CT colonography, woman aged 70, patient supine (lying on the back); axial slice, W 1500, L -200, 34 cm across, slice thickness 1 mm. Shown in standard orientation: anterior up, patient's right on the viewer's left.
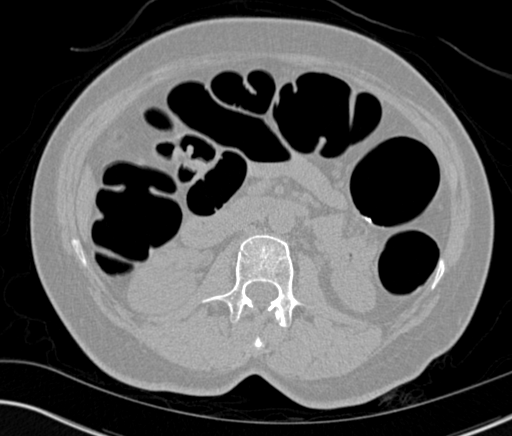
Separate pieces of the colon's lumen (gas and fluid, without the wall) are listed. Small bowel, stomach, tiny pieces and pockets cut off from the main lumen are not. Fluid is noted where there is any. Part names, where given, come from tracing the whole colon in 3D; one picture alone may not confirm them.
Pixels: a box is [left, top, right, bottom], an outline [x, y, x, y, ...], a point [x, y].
Level: about 9 cm above the top of the iliac crests. Colon lumen: 5 pieces.
Ascending colon near the right colic (hepatic) flexure, on the patient's right, at [92, 163, 181, 260]: 4.0 cm wide. Ascending colon, on the patient's right, at outline [96, 254, 106, 257, 108, 259, 128, 264, 130, 265, 130, 267, 122, 272, 106, 272, 97, 261]: 0.9 cm wide. Transverse colon, on the patient's left, at [273, 73, 380, 156]: 3.7 cm wide. Transverse colon, on the patient's left, at [350, 137, 439, 225]: 5.2 cm wide, a trace of fluid. Descending colon, on the patient's left, at [379, 231, 438, 293]: 3.5 cm wide.
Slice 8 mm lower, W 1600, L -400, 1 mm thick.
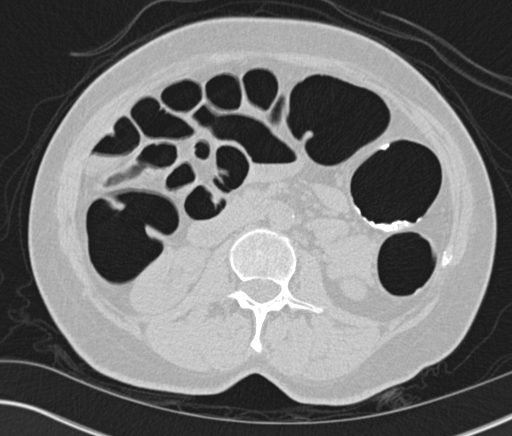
The open lumen of the colon shows in 4 places.
Ascending colon, on the patient's right, at [87, 192, 177, 282]: 4.0 cm wide. Transverse colon, on the patient's left, at [287, 75, 389, 164]: 4.4 cm wide. Transverse colon, on the patient's left, at [351, 140, 440, 230]: 5.0 cm wide, fluid fills about 5%, tagged (690 HU), up to 8 mm deep, fluid at [366, 219, 410, 230]. Descending colon, on the patient's left, at [378, 233, 434, 294]: 3.6 cm wide.
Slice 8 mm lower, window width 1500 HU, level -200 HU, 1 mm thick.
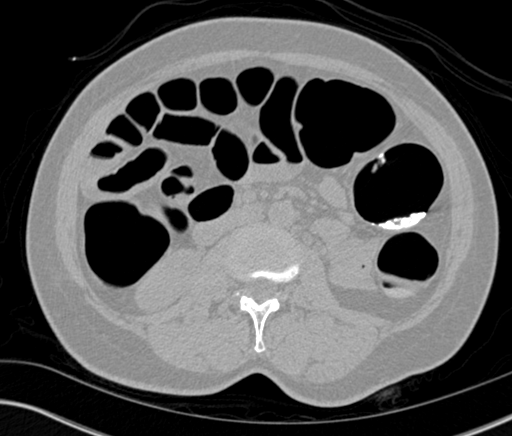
The open lumen of the colon shows in 4 places.
Ascending colon, on the patient's right, at [85, 202, 169, 286]: 4.7 cm wide. Transverse colon, on the patient's left, at [295, 79, 394, 167]: 4.8 cm wide. Transverse colon, on the patient's left, at [354, 144, 442, 229]: 4.3 cm wide, about 10% fluid, contrast-tagged, about 960 HU, fluid at [373, 211, 425, 229]. Descending colon, on the patient's left, at [378, 233, 437, 279]: 3.0 cm wide.